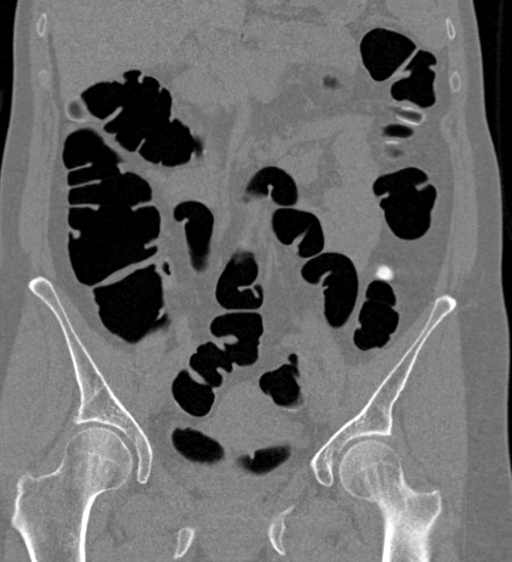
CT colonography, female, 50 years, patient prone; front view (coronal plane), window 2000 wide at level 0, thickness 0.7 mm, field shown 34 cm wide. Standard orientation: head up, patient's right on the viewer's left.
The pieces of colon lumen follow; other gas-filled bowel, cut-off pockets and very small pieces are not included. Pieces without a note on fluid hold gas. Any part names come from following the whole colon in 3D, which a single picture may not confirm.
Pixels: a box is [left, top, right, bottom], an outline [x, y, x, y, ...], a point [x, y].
10 separate pieces of colon lumen.
1. Ascending colon near the cecum, on the patient's right: outline [79, 130, 92, 131, 115, 153, 115, 166, 120, 174, 132, 173, 148, 185, 149, 200, 138, 201, 130, 209, 135, 212, 153, 207, 159, 218, 157, 235, 143, 243, 144, 249, 155, 247, 150, 256, 128, 263, 90, 285, 80, 281, 73, 268, 70, 234, 77, 240, 81, 231, 69, 223, 69, 214, 71, 208, 97, 210, 100, 204, 70, 203, 69, 195, 72, 189, 98, 185, 102, 180, 69, 184, 71, 172, 93, 164, 87, 161, 70, 168, 65, 164, 67, 137]; 4.1 cm wide.
2. Transverse colon running into the right colic (hepatic) flexure, on the patient's right: outline [131, 71, 139, 72, 139, 84, 145, 77, 153, 78, 159, 92, 168, 92, 168, 121, 176, 119, 200, 146, 200, 150, 195, 147, 190, 152, 188, 160, 172, 166, 161, 160, 147, 160, 139, 151, 145, 138, 134, 150, 123, 146, 116, 139, 116, 132, 105, 129, 123, 110, 121, 105, 103, 118, 89, 110, 83, 92, 100, 83, 123, 85, 127, 81, 124, 74]; 3.1 cm wide.
3. Cecum near the ascending colon, on the patient's right: outline [150, 265, 154, 266, 153, 270, 159, 277, 161, 290, 161, 306, 155, 319, 159, 320, 164, 315, 165, 320, 160, 325, 150, 327, 137, 340, 128, 341, 104, 324, 94, 290, 113, 285]; 3.7 cm wide.
4. Sigmoid colon, on the patient's right: outline [239, 313, 260, 316, 262, 331, 257, 338, 256, 358, 248, 364, 238, 364, 234, 360, 229, 371, 216, 366, 221, 379, 217, 386, 210, 388, 213, 400, 209, 409, 202, 415, 191, 414, 175, 398, 173, 383, 184, 371, 192, 381, 209, 385, 190, 364, 192, 355, 198, 352, 200, 345, 209, 342, 222, 352, 226, 351, 225, 344, 236, 344, 238, 337, 233, 334, 217, 336, 211, 325, 218, 316]; 2.0 cm wide.
5. Sigmoid colon, near the midline: outline [292, 354, 295, 355, 296, 359, 293, 365, 296, 372, 292, 372, 291, 374, 298, 387, 298, 393, 296, 398, 291, 402, 280, 404, 275, 402, 268, 389, 266, 392, 262, 389, 260, 380, 267, 372, 275, 371, 283, 365, 291, 365, 292, 361, 289, 358]; 1.8 cm wide.
6. Sigmoid-descending junction, on the patient's left: [354, 281, 397, 349]; 2.2 cm wide.
7. Splenic flexure, on the patient's left: [361, 29, 414, 79]; 2.7 cm wide.
8. Transverse colon, on the patient's left: [374, 168, 435, 239]; 2.9 cm wide.
9. Transverse colon near the splenic flexure, on the patient's left: outline [401, 107, 416, 108, 416, 110, 420, 112, 423, 117, 421, 118, 421, 121, 417, 124, 407, 125, 407, 128, 410, 130, 408, 134, 390, 134, 387, 132, 387, 128, 391, 127, 394, 124, 402, 124, 404, 122, 396, 115, 397, 108]; 1.1 cm wide; part gas, part fluid.
10. Splenic flexure, on the patient's left: outline [419, 51, 428, 52, 435, 60, 434, 63, 430, 63, 427, 66, 433, 72, 431, 89, 434, 100, 432, 104, 426, 106, 421, 106, 417, 102, 406, 98, 398, 100, 394, 98, 391, 91, 395, 83, 410, 76, 412, 71, 410, 68, 406, 68]; 1.8 cm wide.